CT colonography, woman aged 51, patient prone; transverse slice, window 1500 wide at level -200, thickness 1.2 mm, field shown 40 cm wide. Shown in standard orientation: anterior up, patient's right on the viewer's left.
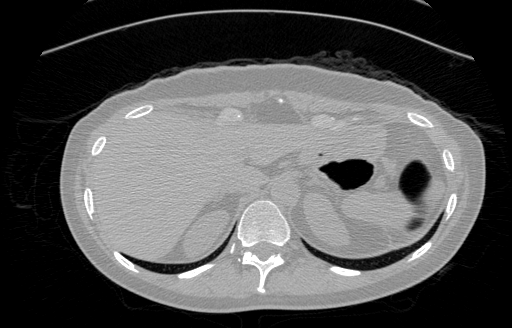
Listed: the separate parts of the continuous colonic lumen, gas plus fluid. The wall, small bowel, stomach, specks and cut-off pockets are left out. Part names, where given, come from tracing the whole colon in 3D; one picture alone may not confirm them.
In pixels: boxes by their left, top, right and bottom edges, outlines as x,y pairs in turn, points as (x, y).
Height: about 19 cm above the iliac crests. One piece of colon lumen.
1. Left colic (splenic) flexure, on the patient's left: (l=400, t=162, r=428, b=197); 1.9 cm wide; gas-filled, no fluid.